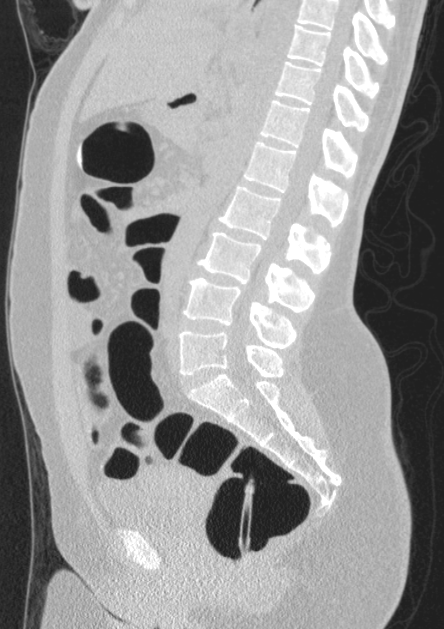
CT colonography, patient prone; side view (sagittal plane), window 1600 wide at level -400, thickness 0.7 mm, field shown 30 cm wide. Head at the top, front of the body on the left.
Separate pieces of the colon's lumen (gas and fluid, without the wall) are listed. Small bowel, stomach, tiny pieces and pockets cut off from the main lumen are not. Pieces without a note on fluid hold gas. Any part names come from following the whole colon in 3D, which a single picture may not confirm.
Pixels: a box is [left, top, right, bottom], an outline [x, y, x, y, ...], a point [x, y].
The plane lies in the midline. The open lumen of the colon shows in 5 places.
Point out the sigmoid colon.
[109, 322, 162, 420], 2.7 cm wide.
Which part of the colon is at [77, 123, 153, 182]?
Transverse colon, 3.4 cm wide, under 5% fluid, tagged (310 HU), up to 5 mm deep, fluid at [77, 145, 83, 166].
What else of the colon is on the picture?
Upper rectum or lowest sigmoid colon, outline [176, 413, 181, 413, 183, 416, 189, 416, 192, 421, 172, 457, 167, 458, 157, 445, 155, 433, 160, 423, 167, 417, 175, 415], 1.9 cm wide.
Upper rectum or lowest sigmoid colon, outline [203, 423, 217, 425, 228, 431, 236, 441, 218, 469, 208, 475, 180, 461, 187, 441], 2.7 cm wide.
Rectum, outline [249, 447, 290, 474, 292, 478, 286, 482, 300, 486, 309, 503, 300, 523, 285, 533, 268, 537, 259, 549, 250, 548, 256, 488, 250, 473, 242, 489, 236, 538, 239, 555, 231, 557, 221, 554, 210, 541, 207, 520, 223, 483, 231, 478, 244, 478, 242, 472, 233, 470, 232, 464], 3.3 cm wide.